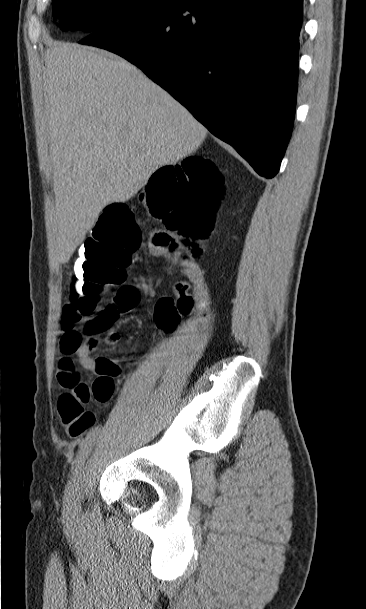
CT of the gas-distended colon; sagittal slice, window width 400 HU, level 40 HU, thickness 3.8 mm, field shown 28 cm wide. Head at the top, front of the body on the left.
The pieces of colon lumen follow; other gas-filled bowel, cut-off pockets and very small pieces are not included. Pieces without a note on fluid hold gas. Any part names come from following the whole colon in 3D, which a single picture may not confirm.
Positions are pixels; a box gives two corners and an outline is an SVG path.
The fluid lies against the front wall of the bowel, so the patient is prone (lying on the front).
The plane lies 6 cm right of the midline. Colon lumen: 2 pieces.
| Part | Place | Width | Content |
| --- | --- | --- | --- |
| colon | outline M112 212L132 214L140 235L138 245L132 251L126 245L121 247L120 250L130 257L126 266L111 265L113 270L124 272L121 281H100L89 276L81 280L82 284L97 289L87 293L79 291L80 280L75 273L79 249L88 238L99 246L103 244L100 238L94 236V229L101 216Z | 2.6 cm | about 10% fluid, tagged bright, near 1110 HU, fluid at x1=75 y1=245 x2=90 y2=291 |
| colon | x1=147 y1=158 x2=221 y2=234 | 2.7 cm | gas |